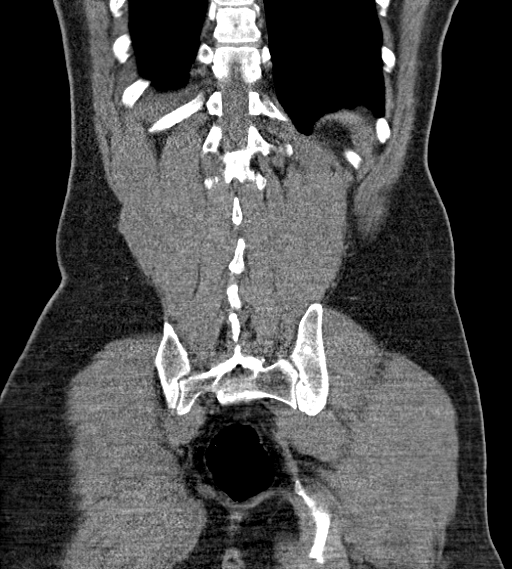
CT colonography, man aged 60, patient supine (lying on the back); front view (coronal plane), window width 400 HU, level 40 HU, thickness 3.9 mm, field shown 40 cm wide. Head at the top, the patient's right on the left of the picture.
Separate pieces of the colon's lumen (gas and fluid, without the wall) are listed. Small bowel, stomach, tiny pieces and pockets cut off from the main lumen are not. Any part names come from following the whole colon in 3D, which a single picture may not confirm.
In pixels: boxes by their left, top, right and bottom edges, outlines as x,y pairs in turn, points as (x, y).
The open lumen of the colon shows in one place.
1. Colon, near the midline: (l=207, t=429, r=271, b=495); 4.0 cm wide; almost all gas.